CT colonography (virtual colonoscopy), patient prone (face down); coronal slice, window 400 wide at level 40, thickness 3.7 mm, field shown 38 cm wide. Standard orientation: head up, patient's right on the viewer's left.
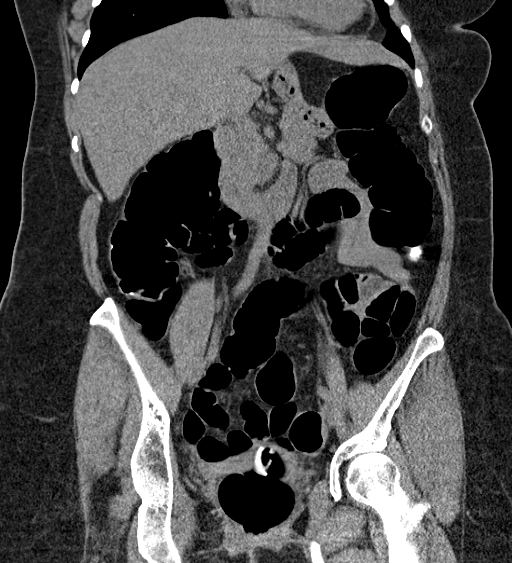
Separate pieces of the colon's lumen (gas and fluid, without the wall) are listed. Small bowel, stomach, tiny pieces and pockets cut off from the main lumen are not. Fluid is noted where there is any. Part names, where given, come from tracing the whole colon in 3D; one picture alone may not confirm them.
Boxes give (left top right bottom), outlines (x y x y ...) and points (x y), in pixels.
The open lumen of the colon shows in 9 places.
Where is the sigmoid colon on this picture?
Near the midline, outline (282 282 292 285 297 297 296 303 277 320 272 352 244 372 233 371 226 364 223 352 226 341 236 333 234 322 237 314 258 286 279 286), 3.1 cm wide; near the midline, (257 356 293 403), 2.6 cm wide; on the patient's left, (292 412 321 450), 2.0 cm wide.
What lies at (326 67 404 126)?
Left colic (splenic) flexure, 3.8 cm wide.
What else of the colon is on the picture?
Stretch from the right colic (hepatic) flexure to the cecum-ascending junction, on the patient's right, outline (202 132 211 134 217 162 218 196 208 189 206 199 215 201 217 206 193 229 184 221 178 224 187 231 178 246 163 237 162 246 175 253 173 259 162 260 165 264 176 264 174 282 162 286 156 297 147 296 148 289 142 286 126 291 121 286 127 283 125 277 114 268 112 241 118 224 131 222 126 208 135 183 143 174 151 174 147 166 156 156 168 154 180 143 195 143 194 136), 4.6 cm wide.
Cecum near the ascending colon, on the patient's right, outline (176 288 178 288 179 291 178 296 167 315 164 330 158 336 154 337 142 322 134 317 127 305 129 302 135 301 158 304 163 300 165 293), 1.9 cm wide.
Rectum, near the midline, (220 475 292 531), 3.7 cm wide.
Transverse colon, on the patient's left, outline (382 124 393 129 392 139 398 137 394 148 401 143 412 153 430 187 426 201 430 207 419 214 430 217 428 228 421 234 413 232 413 243 376 240 371 227 372 212 391 214 393 210 374 205 369 194 373 184 365 185 350 167 360 151 347 155 338 142 344 133 371 133), 3.7 cm wide.
Sigmoid-descending junction, on the patient's left, (355 339 394 372), 2.2 cm wide.